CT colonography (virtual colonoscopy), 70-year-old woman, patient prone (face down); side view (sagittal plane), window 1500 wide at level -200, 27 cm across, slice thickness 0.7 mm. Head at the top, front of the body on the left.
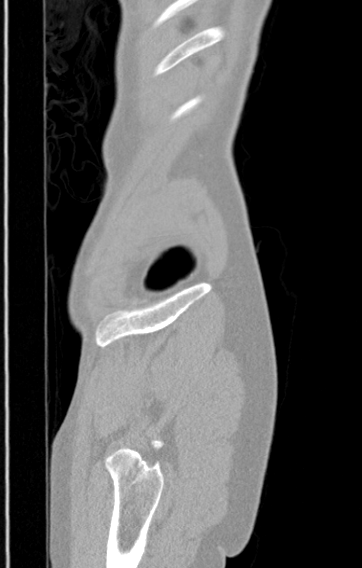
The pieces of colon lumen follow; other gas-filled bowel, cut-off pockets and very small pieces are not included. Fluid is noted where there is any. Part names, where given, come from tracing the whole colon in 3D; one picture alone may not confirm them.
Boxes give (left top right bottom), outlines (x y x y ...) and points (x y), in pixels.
The plane lies 12 cm left of the midline. Colon lumen: one piece.
1. Descending colon near the sigmoid colon: outline (176 247 181 247 190 254 193 261 191 270 165 288 153 289 147 287 146 279 150 268 165 252); 2.2 cm wide.